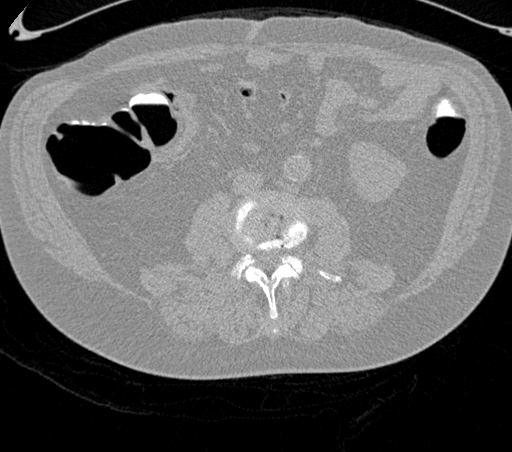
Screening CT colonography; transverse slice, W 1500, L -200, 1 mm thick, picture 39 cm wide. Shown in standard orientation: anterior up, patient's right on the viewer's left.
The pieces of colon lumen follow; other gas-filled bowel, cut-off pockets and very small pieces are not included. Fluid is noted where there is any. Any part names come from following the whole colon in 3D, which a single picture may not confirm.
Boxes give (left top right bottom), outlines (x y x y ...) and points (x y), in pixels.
Position: prone (face down), as the fluid layers on the anterior side.
The slice lies about 3 cm above the iliac crests. The open lumen of the colon shows in 4 places.
1. Loop of colon, on the patient's right: outline (72 121 105 122 107 127 147 150 148 164 126 179 112 173 113 184 98 194 83 192 80 182 58 170 47 149 51 135 59 141 64 137 58 127 69 126); 4.7 cm wide; 5% of it is fluid, tagged bright, near 260 HU, up to 5 mm deep, fluid at (70 121 106 126).
2. Loop of colon, on the patient's right: outline (127 106 127 113 130 118 139 126 140 139 125 130 112 118 113 115 120 112 122 108); 1.1 cm wide; about 10% fluid, contrast-tagged, about 320 HU, up to 5 mm deep, fluid at (121 106 128 112).
3. Loop of colon, on the patient's right: outline (149 93 162 95 166 99 169 115 176 124 173 135 162 144 154 143 147 128 139 120 131 105 131 99 134 96); 2.4 cm wide; about 25% fluid, tagged bright, near 760 HU, up to 11 mm deep, fluid at (131 93 167 106).
4. Loop of colon, on the patient's left: (427 99 464 156); 2.4 cm wide; fluid fills about 25%, tagged bright, near 680 HU, up to 16 mm deep, fluid at (435 99 460 119).